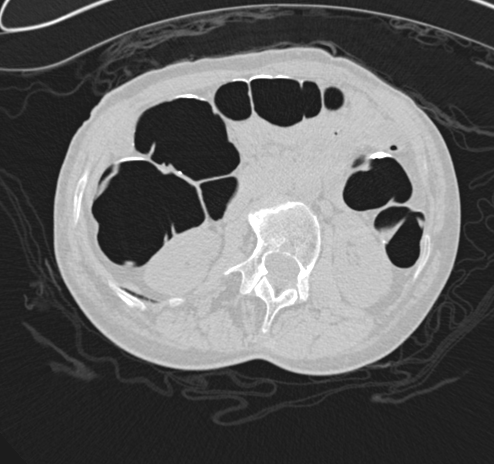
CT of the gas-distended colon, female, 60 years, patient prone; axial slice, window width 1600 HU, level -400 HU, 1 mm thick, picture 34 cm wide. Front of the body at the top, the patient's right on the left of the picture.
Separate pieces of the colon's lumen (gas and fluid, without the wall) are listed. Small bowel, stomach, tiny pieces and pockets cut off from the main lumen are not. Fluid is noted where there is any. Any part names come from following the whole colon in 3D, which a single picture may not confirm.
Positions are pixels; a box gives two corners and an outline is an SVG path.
Height: about 6 cm above the iliac crests. 8 separate pieces of colon lumen.
1. Right colic (hepatic) flexure running into the ascending colon, on the patient's right: x1=92 y1=161 x2=203 y2=265; 5.0 cm wide; gas, with bright residue at its wall.
2. Transverse colon near the right colic (hepatic) flexure, on the patient's right: x1=135 y1=94 x2=239 y2=179; 4.5 cm wide; under 5% fluid, tagged bright, near 820 HU, up to 3 mm deep, fluid at x1=180 y1=94 x2=196 y2=98.
3. Right colic (hepatic) flexure, on the patient's right: outline M229 177H233L235 179V188L225 204L221 217L214 219L209 214L200 186L205 182Z; 1.8 cm wide.
4. Transverse colon, on the patient's right: x1=215 y1=79 x2=250 y2=119; 2.2 cm wide.
5. Transverse colon, near the midline: x1=250 y1=75 x2=320 y2=125; 3.2 cm wide.
6. Transverse colon, on the patient's left: x1=324 y1=88 x2=342 y2=108; 1.2 cm wide.
7. Transverse colon near the splenic flexure, on the patient's left: outline M378 152L388 154L401 167L410 183V195L402 202L396 201L392 196L378 207L354 209L344 199L347 181L359 171L370 170V156Z; 2.6 cm wide; 5% of it is fluid, tagged (1500 HU), up to 5 mm deep, fluid at x1=370 y1=152 x2=390 y2=159.
8. Descending colon, on the patient's left: outline M391 207H405L410 212L420 213L423 217H415L421 229L418 256L411 265L406 267L394 264L386 250V246L404 223L406 217L404 216L389 225L375 226L377 216Z; 2.2 cm wide.